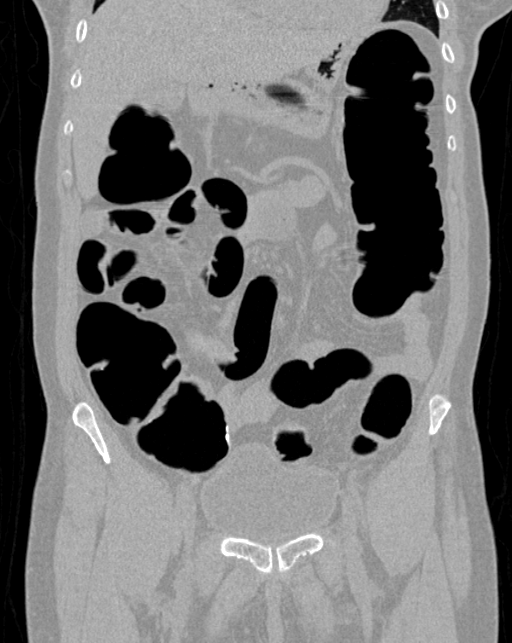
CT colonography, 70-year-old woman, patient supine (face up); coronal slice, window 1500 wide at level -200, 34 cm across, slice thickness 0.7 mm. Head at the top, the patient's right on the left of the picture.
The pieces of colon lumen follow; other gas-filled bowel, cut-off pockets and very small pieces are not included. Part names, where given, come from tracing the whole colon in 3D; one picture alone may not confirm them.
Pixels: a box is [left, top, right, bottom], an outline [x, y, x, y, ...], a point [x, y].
The open lumen of the colon shows in 8 places.
1. Cecum-ascending junction, on the patient's right: outline [97, 302, 112, 303, 139, 320, 159, 325, 175, 346, 160, 364, 166, 370, 177, 360, 179, 370, 143, 418, 130, 416, 126, 423, 121, 423, 112, 416, 91, 376, 93, 371, 103, 371, 110, 361, 103, 358, 86, 366, 78, 352, 79, 319, 86, 307]; 4.0 cm wide; gas-filled, no fluid.
2. Ascending colon near the hepatic flexure, on the patient's right: [99, 106, 190, 203]; 4.1 cm wide; filled with gas.
3. Cecum, on the patient's right: [138, 383, 227, 470]; 4.5 cm wide; gas, with bright residue at its wall.
4. Sigmoid colon, on the patient's left: outline [339, 349, 353, 349, 362, 354, 369, 363, 369, 372, 356, 379, 350, 377, 318, 403, 312, 401, 304, 406, 293, 406, 278, 398, 272, 389, 272, 380, 281, 366, 301, 360, 309, 370, 313, 370, 316, 360]; 2.7 cm wide; no fluid.
5. Sigmoid colon, on the patient's left: [276, 433, 311, 459]; 1.5 cm wide; gas only.
6. Left colic (splenic) flexure running into the transverse colon, on the patient's left: [343, 30, 443, 316]; 5.4 cm wide; gas only.
7. Sigmoid colon, on the patient's left: [353, 435, 375, 452]; 1.0 cm wide; gas-filled, no fluid.
8. Sigmoid-descending junction, on the patient's left: [362, 375, 410, 437]; 2.8 cm wide; filled with gas.